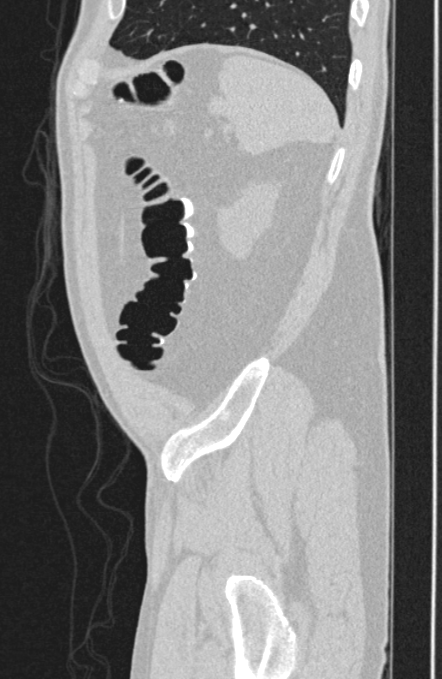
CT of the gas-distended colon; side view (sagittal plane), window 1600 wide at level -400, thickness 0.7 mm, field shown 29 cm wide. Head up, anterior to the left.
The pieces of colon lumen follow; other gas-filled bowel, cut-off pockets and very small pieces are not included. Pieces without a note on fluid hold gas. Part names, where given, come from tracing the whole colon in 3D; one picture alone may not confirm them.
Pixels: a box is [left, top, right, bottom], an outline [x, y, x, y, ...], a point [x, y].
The fluid lies against the posterior wall of the bowel, so the patient is supine.
The plane lies 11 cm left of the midline. 6 separate pieces of colon lumen.
1. Left colic (splenic) flexure: [114, 83, 133, 101]; 0.8 cm wide.
2. Descending colon: outline [180, 198, 187, 198, 192, 207, 191, 214, 183, 220, 193, 231, 189, 238, 192, 249, 180, 256, 189, 261, 191, 277, 182, 280, 182, 299, 176, 302, 178, 313, 168, 312, 175, 318, 174, 327, 166, 334, 150, 333, 158, 340, 151, 346, 159, 347, 161, 355, 148, 363, 151, 369, 141, 369, 118, 350, 119, 345, 128, 341, 118, 339, 117, 333, 129, 327, 120, 323, 120, 317, 126, 304, 138, 301, 137, 293, 144, 290, 146, 282, 159, 277, 151, 268, 154, 264, 168, 260, 164, 255, 147, 255, 142, 241, 147, 225, 142, 216, 147, 207]; 2.9 cm wide; about 5% fluid, tagged (790 HU), fluid at [179, 198, 193, 251].
3. Descending colon: [126, 159, 142, 173]; 0.7 cm wide.
4. Left colic (splenic) flexure: [133, 73, 168, 104]; 1.9 cm wide.
5. Descending colon: [144, 184, 166, 200]; 0.6 cm wide.
6. Left colic (splenic) flexure: [164, 61, 183, 82]; 1.0 cm wide.